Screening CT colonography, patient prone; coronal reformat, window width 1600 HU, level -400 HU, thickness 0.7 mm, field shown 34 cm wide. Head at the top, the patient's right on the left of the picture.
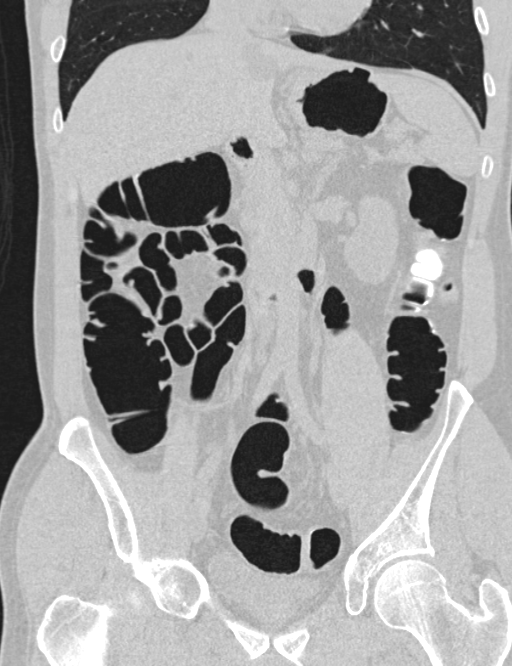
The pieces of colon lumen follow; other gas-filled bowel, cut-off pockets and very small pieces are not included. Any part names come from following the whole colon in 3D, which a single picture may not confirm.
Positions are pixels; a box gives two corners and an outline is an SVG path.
10 separate pieces of colon lumen.
| Part | Side | Place | Width | Content |
| --- | --- | --- | --- | --- |
| ascending colon near the right colic (hepatic) flexure | on the patient's right | outline M88 221H94L104 230L108 226L111 227L115 240L118 243L122 241L126 235L134 237V242L130 246L114 254L107 255L94 253L85 244L93 242L91 238L84 237L85 226Z | 1.6 cm | no fluid |
| ascending colon near the cecum | on the patient's right | x1=84 y1=294 x2=170 y2=452 | 4.4 cm | no fluid |
| right colic (hepatic) flexure | on the patient's right | outline M127 179H131L132 181L145 219H136L130 214L127 218L119 214L108 213L99 206V198L107 188L115 182H117V189L121 201L125 204L126 194L123 190L122 182Z | 1.4 cm | no fluid |
| transverse colon running into the right colic (hepatic) flexure | on the patient's right | x1=139 y1=152 x2=229 y2=226 | 4.2 cm | gas-filled, no fluid |
| sigmoid colon | near the midline | outline M240 517L258 521L264 530H269L273 534L298 536L300 545L297 569L289 573L264 570L250 562L231 536L232 524Z | 2.5 cm | filled with gas |
| sigmoid colon | near the midline | x1=232 y1=423 x2=288 y2=507 | 2.9 cm | gas-filled, no fluid |
| sigmoid colon | on the patient's left | x1=311 y1=529 x2=339 y2=568 | 1.8 cm | gas-filled, no fluid |
| descending colon near the sigmoid colon | on the patient's left | x1=387 y1=317 x2=445 y2=430 | 2.8 cm | gas only |
| descending colon | on the patient's left | outline M421 250L435 252L439 256L442 264L440 275L432 281L433 293L422 295L423 302L426 303H420L416 300L415 302L404 297L407 292L408 282L415 276L411 270L416 262L415 255Z | 1.8 cm | fluid fills about 85%, contrast-tagged, about 800 HU, fluid at x1=407 y1=250 x2=442 y2=294 |
| descending colon running into the splenic flexure | on the patient's left | x1=409 y1=167 x2=465 y2=237 | 3.3 cm | filled with gas |